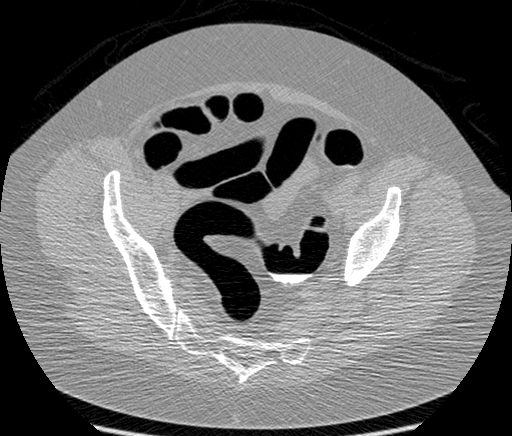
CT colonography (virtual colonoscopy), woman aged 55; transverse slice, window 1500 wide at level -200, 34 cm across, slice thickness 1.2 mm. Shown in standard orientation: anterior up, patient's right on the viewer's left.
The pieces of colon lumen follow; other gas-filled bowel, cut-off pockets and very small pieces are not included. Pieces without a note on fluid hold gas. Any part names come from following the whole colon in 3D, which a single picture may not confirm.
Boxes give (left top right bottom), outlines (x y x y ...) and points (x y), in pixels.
Position: supine (face up), as the fluid layers on the posterior side.
Height: about 10 cm below the top of the iliac crests. The open lumen of the colon shows in 3 places.
Sigmoid colon near the rectum, near the midline, at outline (206 202 232 207 251 223 253 232 249 236 209 233 201 238 217 255 242 265 246 269 242 271 249 273 257 285 258 305 242 320 231 316 222 303 223 297 231 297 222 295 209 274 178 248 175 241 175 228 182 215): 2.1 cm wide. Sigmoid colon, on the patient's left, at outline (310 230 327 235 328 246 323 259 312 274 302 280 297 282 276 280 265 264 263 249 274 244 280 252 288 246 294 258 299 259 301 256 300 243 305 232): 1.9 cm wide, fluid fills about 15%, tagged bright, near 1100 HU, up to 8 mm deep, fluid at (270 271 312 282). Sigmoid colon, on the patient's left, at (325 130 362 164): 2.2 cm wide.
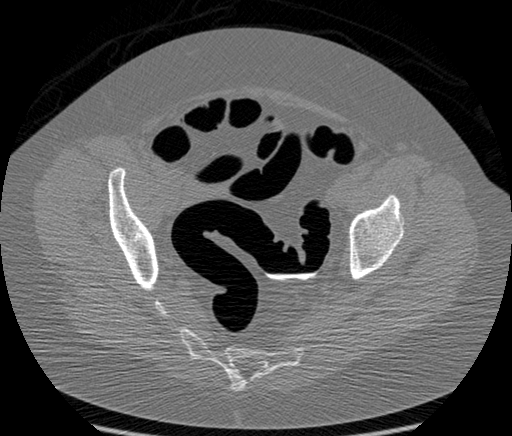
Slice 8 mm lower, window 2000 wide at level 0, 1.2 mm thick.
Colon lumen: 2 pieces.
Sigmoid colon near the rectum, across the midline, at outline (220 200 256 213 272 233 272 242 281 241 284 253 293 248 302 266 307 258 302 235 309 233 300 224 305 207 314 201 328 213 327 251 315 274 307 278 269 277 257 259 232 238 215 228 202 231 204 238 234 257 255 280 254 312 249 322 235 331 224 326 213 309 214 297 225 294 227 286 211 281 187 265 171 236 175 220 187 208): 2.3 cm wide, a little fluid, tagged (1030 HU), up to 7 mm deep, fluid at (267 270 315 279). Sigmoid colon, on the patient's left, at outline (321 126 327 127 333 134 343 134 348 138 353 150 351 159 348 162 341 163 334 159 336 151 334 146 329 148 324 156 317 155 311 150 308 141 314 136 317 128): 1.4 cm wide.
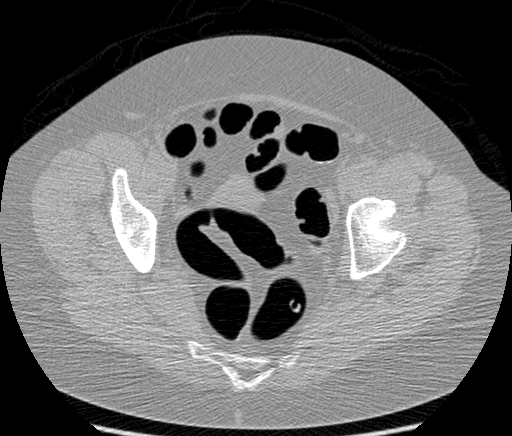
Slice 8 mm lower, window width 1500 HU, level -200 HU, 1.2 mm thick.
Colon lumen: 6 pieces.
Sigmoid colon, on the patient's right, at outline (199 211 209 212 209 221 199 223 196 226 198 231 232 260 239 271 240 278 213 277 199 272 182 256 176 238 177 229 181 228 179 226 186 218): 2.1 cm wide. Upper rectum or lowest sigmoid colon, near the midline, at (206 287 249 338): 2.6 cm wide. Sigmoid colon, near the midline, at outline (217 209 251 216 265 225 273 234 275 243 281 247 283 260 272 267 265 267 254 257 243 252 228 231 219 226 213 214 213 211): 2.3 cm wide. Rectum, near the midline, at outline (282 279 295 281 292 282 301 289 304 298 303 310 284 331 272 338 262 339 252 330 254 320 267 298 269 289 273 286 271 284 279 283): 2.5 cm wide. Sigmoid colon, on the patient's left, at (286 124 337 160): 2.0 cm wide. Sigmoid colon, on the patient's left, at (296 188 328 236): 1.5 cm wide.